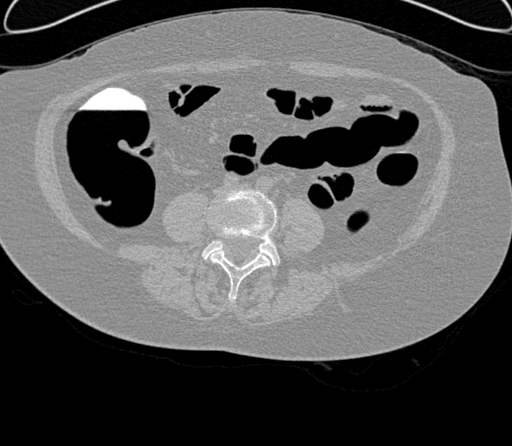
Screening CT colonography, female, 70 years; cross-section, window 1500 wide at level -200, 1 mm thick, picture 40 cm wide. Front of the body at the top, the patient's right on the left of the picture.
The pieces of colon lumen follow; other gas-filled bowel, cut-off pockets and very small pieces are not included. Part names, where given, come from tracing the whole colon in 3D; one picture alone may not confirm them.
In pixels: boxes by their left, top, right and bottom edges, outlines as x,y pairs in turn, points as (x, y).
The fluid lies against the anterior wall of the bowel, so the patient is prone (face down).
The slice lies at the top of the iliac crests. 4 separate pieces of colon lumen.
| Part | Side | Place | Width | Content |
| --- | --- | --- | --- | --- |
| colon | on the patient's right | (l=67, t=88, r=154, b=226) | 4.1 cm | 15% of it is fluid, tagged bright, near 780 HU, up to 19 mm deep, fluid at (l=79, t=88, r=145, b=111) |
| colon | on the patient's left | outline (404,111,417,119,413,134,403,143,381,145,364,162,340,166,324,160,317,166,300,168,261,161,265,151,280,137,305,139,312,132,334,127,350,130,359,118,371,115,398,120) | 2.9 cm | gas-filled, no fluid |
| colon | on the patient's left | (l=348, t=212, r=367, b=229) | 1.1 cm | gas-filled, no fluid |
| colon | on the patient's left | (l=377, t=154, r=417, b=184) | 2.4 cm | gas only |